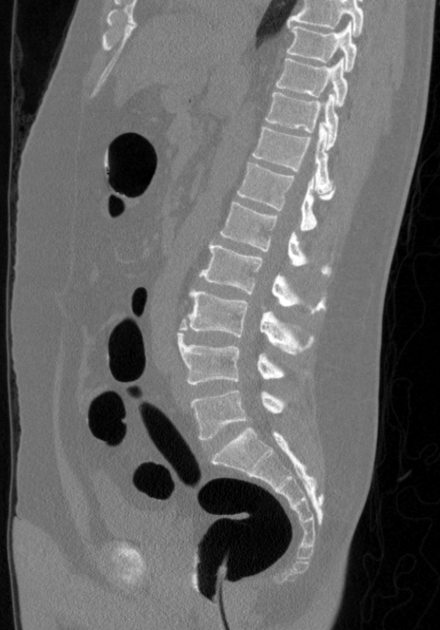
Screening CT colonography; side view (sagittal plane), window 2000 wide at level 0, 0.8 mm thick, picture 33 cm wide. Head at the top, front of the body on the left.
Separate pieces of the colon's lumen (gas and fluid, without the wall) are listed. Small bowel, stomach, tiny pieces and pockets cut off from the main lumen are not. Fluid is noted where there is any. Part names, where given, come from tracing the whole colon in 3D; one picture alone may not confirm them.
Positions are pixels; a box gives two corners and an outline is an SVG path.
Position: prone (lying on the front), as the fluid layers on the anterior side.
The plane lies in the midline. Colon lumen: 6 pieces.
1. Loop of colon: x1=89 y1=393 x2=124 y2=444; 2.4 cm wide.
2. Loop of colon: x1=104 y1=133 x2=155 y2=195; 3.6 cm wide; 5% of it is fluid, tagged bright, near 210 HU, up to 5 mm deep, fluid at x1=104 y1=152 x2=110 y2=168.
3. Loop of colon: x1=109 y1=320 x2=144 y2=381; 2.5 cm wide.
4. Loop of colon: x1=134 y1=463 x2=173 y2=498; 2.3 cm wide.
5. Loop of colon: outline M146 406L155 411L156 409L175 429L186 446L185 449L193 457V462L199 473L196 481L185 482L172 462L159 449L150 434L142 413Z; 1.8 cm wide.
6. Loop of colon: outline M216 479L255 484L267 492L286 516L290 538L273 563L235 579L227 575L228 549L213 574L214 591L207 596L202 592H206L203 586L208 583L204 575L197 591L187 584L193 556H202V543L216 521L235 522L252 515L247 511H207L198 496L206 484Z; 3.9 cm wide; about 5% fluid, tagged bright, near 220 HU, up to 11 mm deep, fluid at x1=187 y1=556 x2=201 y2=589.